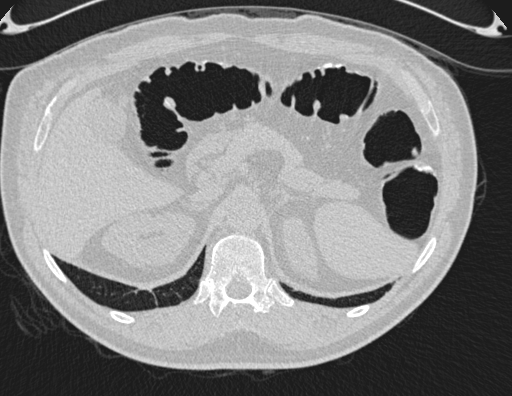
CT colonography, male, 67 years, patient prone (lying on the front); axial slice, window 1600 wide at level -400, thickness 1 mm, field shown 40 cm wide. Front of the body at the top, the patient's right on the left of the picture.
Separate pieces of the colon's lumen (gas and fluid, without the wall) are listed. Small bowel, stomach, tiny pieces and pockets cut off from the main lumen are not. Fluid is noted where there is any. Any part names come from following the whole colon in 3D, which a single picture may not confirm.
Pixels: a box is [left, top, right, bottom], an outline [x, y, x, y, ...], a point [x, y].
Level: about 15 cm above the top of the iliac crests. Colon lumen: 5 pieces.
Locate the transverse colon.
Transverse colon running into the right colic (hepatic) flexure, on the patient's right, outline [188, 62, 194, 64, 196, 72, 203, 72, 207, 63, 213, 63, 224, 70, 233, 66, 256, 75, 260, 99, 252, 99, 243, 108, 233, 102, 223, 112, 214, 111, 196, 120, 181, 115, 175, 100, 165, 95, 162, 105, 182, 125, 174, 130, 185, 132, 186, 138, 174, 149, 149, 145, 141, 136, 135, 93, 141, 92, 142, 82, 152, 81, 150, 76, 159, 68, 164, 68, 164, 74, 169, 76, 172, 67, 178, 70], 3.6 cm wide; on the patient's left, outline [341, 67, 348, 74, 369, 79, 366, 95, 351, 115, 341, 112, 336, 123, 323, 119, 318, 115, 322, 106, 317, 98, 311, 104, 312, 113, 303, 114, 295, 108, 296, 97, 293, 93, 289, 105, 282, 102, 282, 94, 288, 87, 299, 82, 303, 74, 308, 73, 313, 79, 316, 70, 322, 77, 326, 69], 3.2 cm wide, gas-filled; some tagged residue lies along the wall; on the patient's left, [364, 111, 420, 166], 3.5 cm wide.
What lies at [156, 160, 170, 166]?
Right colic (hepatic) flexure, 0.5 cm wide.
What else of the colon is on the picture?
Descending colon near the splenic flexure, on the patient's left, [383, 168, 436, 238], 3.7 cm wide, gas-filled; some tagged residue lies along the wall.
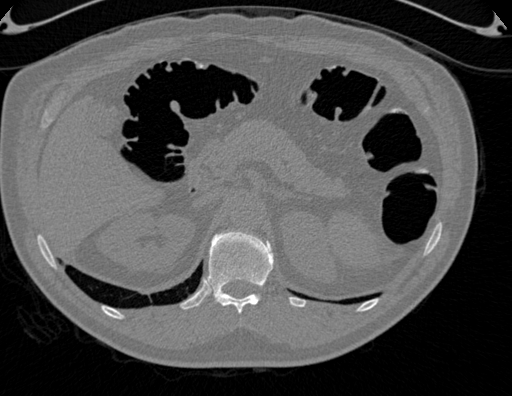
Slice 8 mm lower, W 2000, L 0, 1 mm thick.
The open lumen of the colon shows in 5 places.
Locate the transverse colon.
Transverse colon running into the right colic (hepatic) flexure, on the patient's right, outline [186, 61, 197, 70, 212, 65, 239, 74, 257, 89, 249, 86, 253, 96, 247, 103, 233, 89, 226, 105, 221, 107, 218, 97, 214, 112, 196, 118, 170, 100, 188, 136, 184, 145, 167, 143, 180, 152, 163, 157, 181, 156, 173, 165, 183, 171, 176, 179, 157, 180, 121, 151, 131, 151, 128, 142, 139, 139, 123, 134, 127, 120, 139, 120, 124, 98, 131, 86, 139, 89, 141, 75, 151, 78, 147, 71, 156, 64, 166, 62, 164, 69, 171, 72, 171, 63], 3.3 cm wide; on the patient's left, [311, 67, 376, 120], 2.7 cm wide; on the patient's left, [363, 114, 420, 171], 3.6 cm wide; on the patient's left, [373, 87, 384, 105], 0.5 cm wide.
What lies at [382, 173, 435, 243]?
Descending colon near the splenic flexure, 3.7 cm wide.
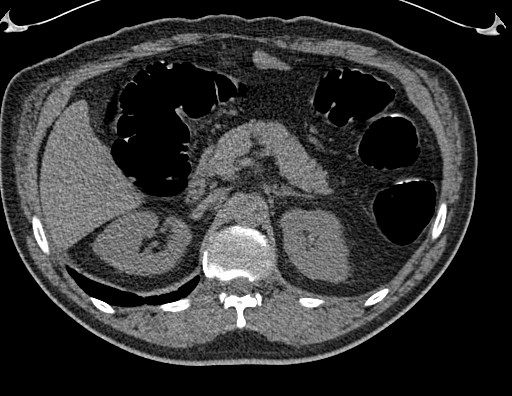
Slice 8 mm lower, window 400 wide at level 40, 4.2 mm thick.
The open lumen of the colon shows in 5 places.
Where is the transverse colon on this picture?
Transverse colon running into the right colic (hepatic) flexure, on the patient's right, outline [157, 63, 169, 71, 174, 65, 187, 64, 211, 74, 214, 91, 208, 109, 197, 116, 191, 116, 182, 103, 173, 107, 187, 129, 187, 139, 178, 143, 186, 149, 180, 148, 177, 154, 187, 156, 183, 161, 188, 163, 189, 171, 184, 176, 172, 173, 162, 177, 162, 183, 185, 182, 178, 192, 164, 195, 153, 193, 130, 174, 113, 152, 117, 141, 127, 145, 139, 133, 135, 130, 124, 136, 119, 134, 121, 117, 136, 117, 134, 111, 124, 111, 122, 95, 130, 91, 129, 85, 139, 85, 135, 77, 141, 71, 150, 77, 152, 73, 147, 68], 3.8 cm wide; near the midline, outline [217, 75, 224, 77, 234, 87, 234, 92, 222, 100, 220, 98, 220, 89, 215, 77], 1.1 cm wide; on the patient's left, outline [346, 70, 369, 76, 377, 83, 384, 83, 393, 92, 392, 97, 371, 115, 363, 117, 351, 114, 344, 123, 338, 124, 330, 117, 338, 103, 332, 99, 323, 111, 317, 107, 316, 100, 323, 81, 336, 71, 339, 72, 336, 79, 340, 81], 3.1 cm wide; on the patient's left, [360, 119, 417, 167], 3.4 cm wide.
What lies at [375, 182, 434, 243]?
Descending colon near the splenic flexure, 3.2 cm wide.